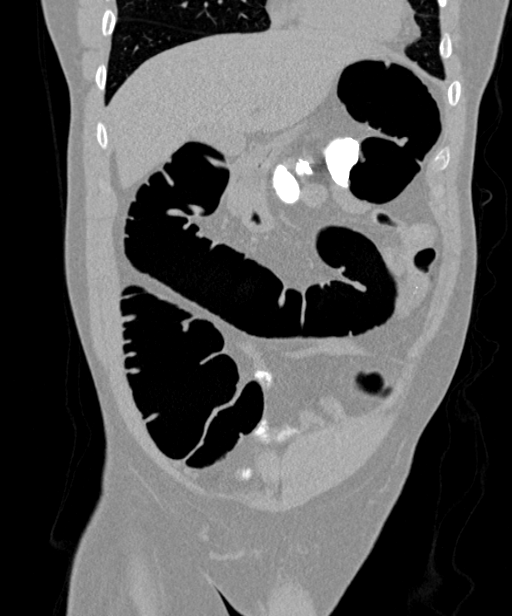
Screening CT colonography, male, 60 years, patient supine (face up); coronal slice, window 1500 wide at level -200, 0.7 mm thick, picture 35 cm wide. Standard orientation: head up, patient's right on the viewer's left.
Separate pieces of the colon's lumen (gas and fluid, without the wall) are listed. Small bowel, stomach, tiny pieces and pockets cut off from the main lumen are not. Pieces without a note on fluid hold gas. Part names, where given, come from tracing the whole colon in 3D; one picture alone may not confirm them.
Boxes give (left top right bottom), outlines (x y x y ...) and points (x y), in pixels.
Colon lumen: 6 pieces.
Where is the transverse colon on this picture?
Across the midline, outline (190 142 218 152 221 159 203 156 227 170 228 178 212 212 203 214 193 203 187 204 192 213 179 207 165 211 187 220 183 230 194 224 195 236 211 241 210 251 224 245 268 269 282 285 278 306 288 289 300 294 302 322 311 286 323 289 339 281 367 291 343 274 344 265 329 265 317 248 321 231 347 228 372 242 394 283 390 315 357 334 349 329 344 335 260 336 134 266 125 252 127 219 134 219 130 206 154 173 174 185 164 166), 4.4 cm wide, almost all gas; on the patient's left, (274 166 299 204), 1.5 cm wide, fluid-filled, almost no gas, tagged (3070 HU); on the patient's left, (297 160 310 175), 0.8 cm wide, filled with fluid, tagged (1380 HU); on the patient's left, (326 61 440 203), 4.3 cm wide, 10% of it is fluid, contrast-tagged, about 3070 HU, fluid at (326 138 357 185).
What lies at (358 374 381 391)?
Sigmoid colon, 1.2 cm wide.
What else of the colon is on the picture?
Stretch from the ascending colon to the cecum, on the patient's right, outline (131 286 188 313 190 316 179 322 184 333 194 320 212 324 222 337 222 347 205 356 198 362 200 365 226 355 236 367 238 378 232 396 210 411 198 442 181 458 167 456 154 441 147 423 160 413 155 411 143 417 128 380 127 374 138 374 141 370 125 367 126 358 137 354 135 350 124 350 124 345 132 341 124 337 124 323 137 316 123 315 121 309 122 300 137 294 123 294), 4.5 cm wide.